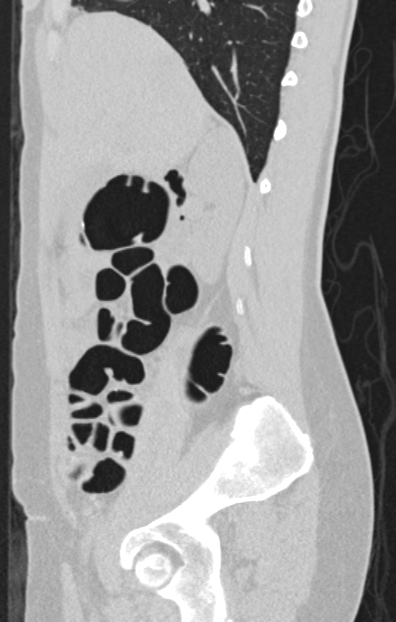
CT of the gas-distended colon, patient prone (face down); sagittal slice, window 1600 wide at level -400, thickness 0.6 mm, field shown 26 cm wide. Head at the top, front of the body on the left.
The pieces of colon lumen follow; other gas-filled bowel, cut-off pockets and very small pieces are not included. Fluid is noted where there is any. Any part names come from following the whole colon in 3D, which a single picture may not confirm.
Positions are pixels; a box gives two corners and an outline is an SVG path.
The plane lies 4 cm right of the midline. 5 separate pieces of colon lumen.
Transverse colon near the hepatic flexure at x1=84 y1=175 x2=167 y2=249: 3.6 cm wide. Cecum at x1=108 y1=391 x2=131 y2=401: 0.6 cm wide. Cecum at x1=122 y1=406 x2=140 y2=424: 1.0 cm wide. Cecum-ascending junction at x1=188 y1=382 x2=204 y2=399: 0.7 cm wide. Ascending colon near the cecum at outline M213 327L218 329L217 335L225 338L218 343L221 346L228 344L231 353L224 373L218 371L216 374L222 377L221 384L216 390L209 391L193 381L190 368L197 344L205 333Z: 2.1 cm wide.